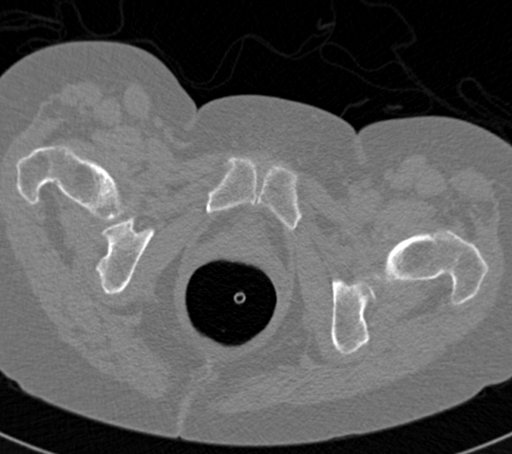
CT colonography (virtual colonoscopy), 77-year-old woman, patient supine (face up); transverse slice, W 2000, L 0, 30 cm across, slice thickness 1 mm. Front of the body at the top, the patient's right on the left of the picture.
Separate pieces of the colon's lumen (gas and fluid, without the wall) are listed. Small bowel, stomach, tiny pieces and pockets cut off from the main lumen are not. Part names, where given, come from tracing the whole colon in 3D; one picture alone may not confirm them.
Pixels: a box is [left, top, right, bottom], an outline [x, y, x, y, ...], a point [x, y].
Level: about 14 cm below the iliac crests. Colon lumen: one piece.
Rectum at [186, 261, 275, 344]: 4.6 cm wide, filled with gas.